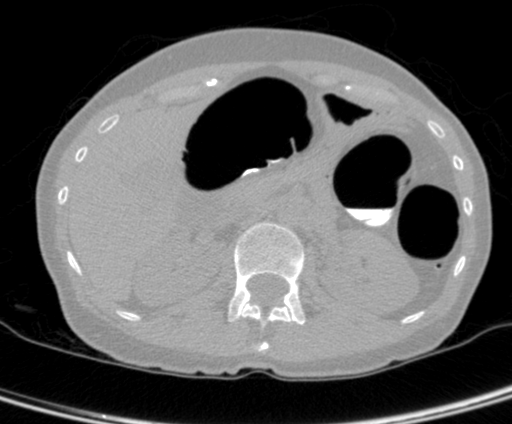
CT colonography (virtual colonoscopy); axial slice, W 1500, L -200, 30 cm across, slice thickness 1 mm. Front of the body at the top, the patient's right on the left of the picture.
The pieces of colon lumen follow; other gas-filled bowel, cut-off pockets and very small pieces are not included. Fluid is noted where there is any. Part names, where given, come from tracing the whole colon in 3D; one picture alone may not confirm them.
Pixels: a box is [left, top, right, bottom], an outline [x, y, x, y, ...], a point [x, y].
The fluid lies against the posterior wall of the bowel, so the patient is supine.
The slice lies about 12 cm above the top of the iliac crests. 3 separate pieces of colon lumen.
Right colic (hepatic) flexure, near the midline, at [183, 78, 310, 189]: 4.5 cm wide, under 5% fluid, tagged bright, near 650 HU, up to 5 mm deep, fluid at [241, 167, 260, 174]. Transverse colon near the splenic flexure, on the patient's left, at [334, 136, 409, 225]: 3.6 cm wide, about 15% fluid, tagged (870 HU), up to 12 mm deep, fluid at [345, 206, 392, 225]. Descending colon, on the patient's left, at [399, 186, 457, 257]: 3.4 cm wide.